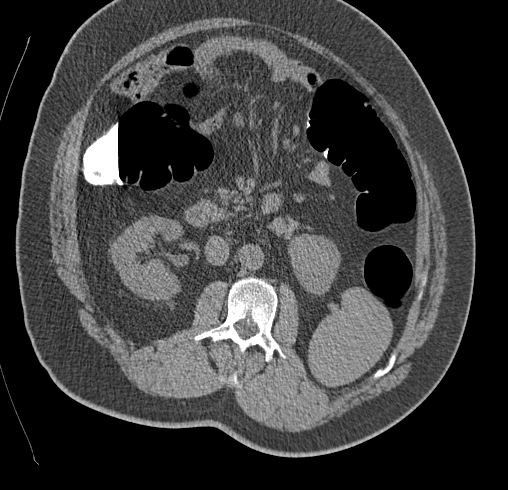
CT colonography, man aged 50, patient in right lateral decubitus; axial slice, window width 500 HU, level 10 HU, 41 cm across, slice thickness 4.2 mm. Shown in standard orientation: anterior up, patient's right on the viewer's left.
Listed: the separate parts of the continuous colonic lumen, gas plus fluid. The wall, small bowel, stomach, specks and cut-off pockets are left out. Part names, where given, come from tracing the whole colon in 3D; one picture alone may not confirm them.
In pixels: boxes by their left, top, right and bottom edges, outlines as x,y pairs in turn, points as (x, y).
The slice lies about 8 cm above the top of the iliac crests. Colon lumen: 6 pieces.
1. Hepatic flexure, on the patient's right: outline (115,126,117,174,111,177,99,168,87,168,84,163,84,157,91,146,109,135); 2.2 cm wide; filled with fluid, tagged (910 HU).
2. Hepatic flexure, on the patient's right: (l=86, t=173, r=110, b=183); 0.5 cm wide; fluid fills about 85%, tagged bright, near 810 HU, fluid at (l=86, t=173, r=105, b=183).
3. Cecum near the ascending colon, on the patient's right: (l=119, t=102, r=211, b=188); 4.4 cm wide; filled with gas.
4. Cecum, on the patient's right: (l=169, t=107, r=186, b=123); 0.9 cm wide; filled with gas.
5. Transverse colon, on the patient's left: outline (331,80,339,80,362,95,361,106,369,106,374,118,391,136,414,190,414,208,407,220,392,220,377,229,361,226,357,200,370,191,356,186,353,177,358,171,348,174,343,168,346,157,336,164,328,158,329,146,319,150,311,143,307,130,312,127,310,122,317,119,309,115,315,98); 4.3 cm wide; gas-filled; some tagged residue lies along the wall.
6. Descending colon, on the patient's left: (l=365, t=246, r=411, b=290); 3.4 cm wide; gas only.